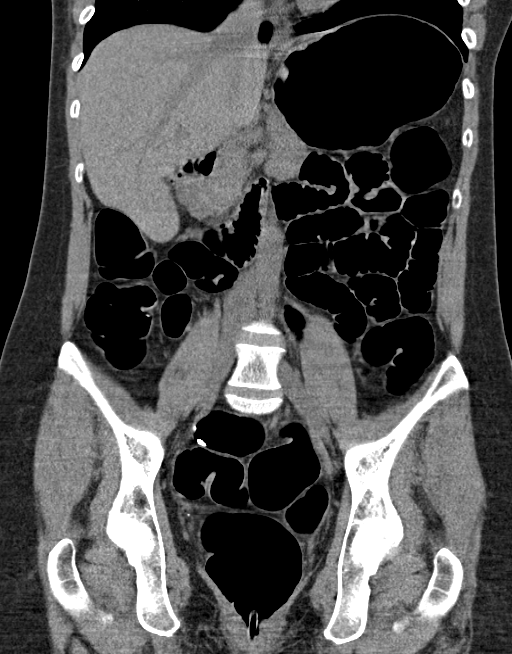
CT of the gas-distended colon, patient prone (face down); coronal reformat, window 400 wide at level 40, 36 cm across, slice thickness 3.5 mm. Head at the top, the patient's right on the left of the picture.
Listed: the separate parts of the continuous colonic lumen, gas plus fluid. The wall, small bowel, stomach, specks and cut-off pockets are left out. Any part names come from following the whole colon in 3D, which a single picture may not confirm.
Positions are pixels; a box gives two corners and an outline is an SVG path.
The open lumen of the colon shows in 10 places.
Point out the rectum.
Across the midline, x1=204 y1=514 x2=299 y2=621, 6.0 cm wide, gas-filled, no fluid.
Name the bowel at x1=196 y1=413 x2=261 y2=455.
Sigmoid colon, 2.5 cm wide, gas, with bright residue at its wall.
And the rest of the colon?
Cecum near the ascending colon, on the patient's right, outline M104 283L117 290L147 288L154 297L149 305H137V310L149 321L144 333L130 339L143 345L142 355L132 365L119 366L113 362L101 344L106 334L92 330L87 323L86 312L91 298L107 307L114 306L112 300L97 292Z, 2.5 cm wide, no fluid.
Hepatic flexure, on the patient's right, x1=96 y1=210 x2=152 y2=277, 3.0 cm wide, gas-filled, no fluid.
Sigmoid colon, on the patient's right, outline M196 449L236 461L241 466L242 478L234 495L244 491L246 498L243 503L229 504L219 502L213 497L212 487L218 474L215 466L198 481L197 485L203 491L201 495L187 496L177 488L174 482L177 462L184 453L190 455Z, 2.0 cm wide, filled with gas.
Sigmoid colon near the rectum, near the midline, outline M293 429H300L305 434L317 462L316 477L282 506L274 509L262 506L252 496L251 463L268 450L292 444L295 440Z, 3.7 cm wide, gas-filled, no fluid.
Sigmoid colon, on the patient's left, outline M315 487L321 488L325 492L326 502L324 509L312 527L304 530L297 529L289 521L288 512L299 500L305 498L308 492Z, 1.9 cm wide, filled with gas.
Junction of the sigmoid and descending colon, on the patient's left, x1=364 y1=318 x2=432 y2=366, 2.2 cm wide, gas-filled, no fluid.
Sigmoid colon near the descending colon, on the patient's left, outline M392 369L416 372V375L410 381L401 382L400 385L393 386V384L396 382L389 377V372Z, 0.9 cm wide, gas only.
Descending colon, on the patient's left, x1=393 y1=127 x2=447 y2=191, 3.1 cm wide, filled with gas.